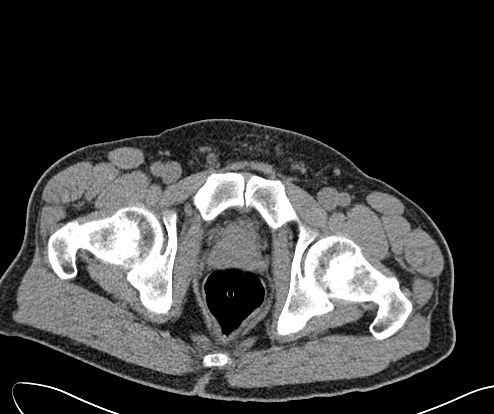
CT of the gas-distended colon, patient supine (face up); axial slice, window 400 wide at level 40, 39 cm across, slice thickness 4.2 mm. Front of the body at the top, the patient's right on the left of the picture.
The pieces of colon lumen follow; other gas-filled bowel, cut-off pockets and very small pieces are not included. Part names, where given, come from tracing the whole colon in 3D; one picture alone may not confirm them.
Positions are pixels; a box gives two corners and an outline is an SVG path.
The slice lies about 17 cm below the top of the iliac crests. Colon lumen: one piece.
1. Rectum: x1=206 y1=271 x2=262 y2=331; 3.8 cm wide; gas-filled, no fluid.